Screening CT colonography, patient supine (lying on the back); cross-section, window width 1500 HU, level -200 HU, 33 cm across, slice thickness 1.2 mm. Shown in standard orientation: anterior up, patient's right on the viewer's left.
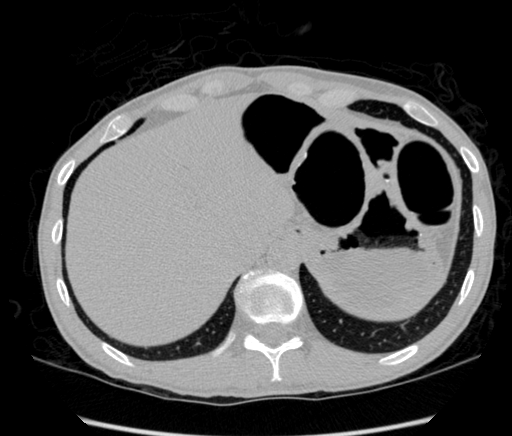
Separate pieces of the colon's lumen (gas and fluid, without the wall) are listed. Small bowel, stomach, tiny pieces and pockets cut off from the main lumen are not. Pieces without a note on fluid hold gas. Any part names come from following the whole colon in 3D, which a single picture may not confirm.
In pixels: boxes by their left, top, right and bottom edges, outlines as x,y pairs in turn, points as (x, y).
The slice lies about 19 cm above the top of the iliac crests. The open lumen of the colon shows in 2 places.
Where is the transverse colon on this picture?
On the patient's left, (l=293, t=132, r=364, b=226), 4.3 cm wide.
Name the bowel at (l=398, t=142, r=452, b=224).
Splenic flexure, 3.3 cm wide.
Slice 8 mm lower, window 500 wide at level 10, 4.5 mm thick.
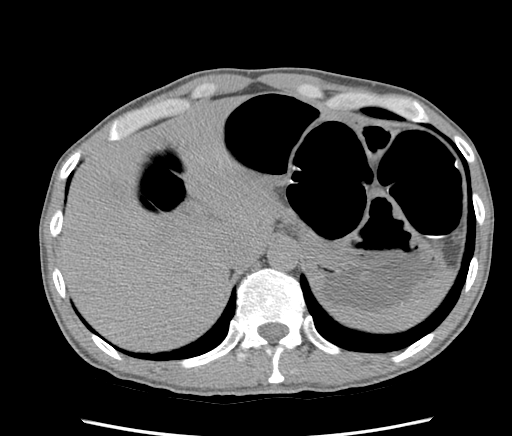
Colon lumen: 3 pieces.
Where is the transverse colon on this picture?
On the patient's left, (l=287, t=122, r=371, b=237), 4.1 cm wide.
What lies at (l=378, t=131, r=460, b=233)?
Splenic flexure, 4.0 cm wide, gas, with bright residue at its wall.
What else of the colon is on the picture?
Right colic (hepatic) flexure, on the patient's right, (l=144, t=169, r=183, b=208), 2.2 cm wide.
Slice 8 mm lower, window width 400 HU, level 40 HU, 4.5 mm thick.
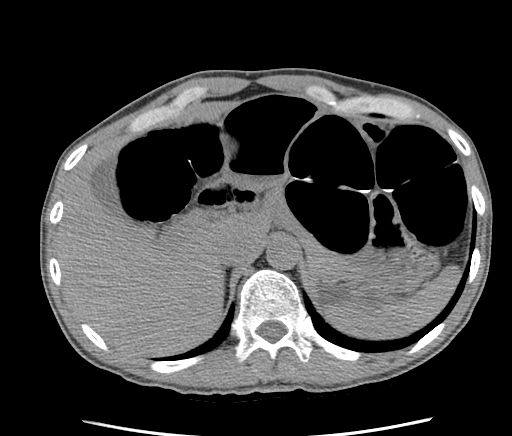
3 separate pieces of colon lumen.
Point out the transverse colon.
Transverse colon running into the right colic (hepatic) flexure, on the patient's right, (l=119, t=128, r=220, b=220), 4.2 cm wide; on the patient's left, (l=286, t=117, r=373, b=250), 4.0 cm wide, gas-filled; some tagged residue lies along the wall.
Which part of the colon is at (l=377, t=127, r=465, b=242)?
Splenic flexure, 4.0 cm wide.